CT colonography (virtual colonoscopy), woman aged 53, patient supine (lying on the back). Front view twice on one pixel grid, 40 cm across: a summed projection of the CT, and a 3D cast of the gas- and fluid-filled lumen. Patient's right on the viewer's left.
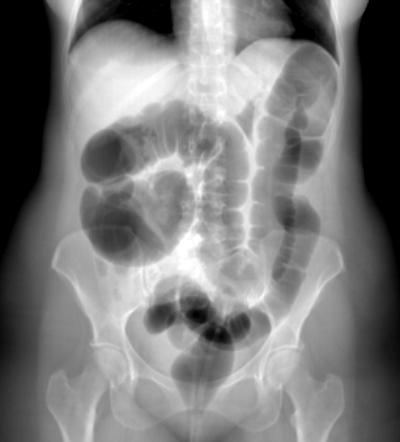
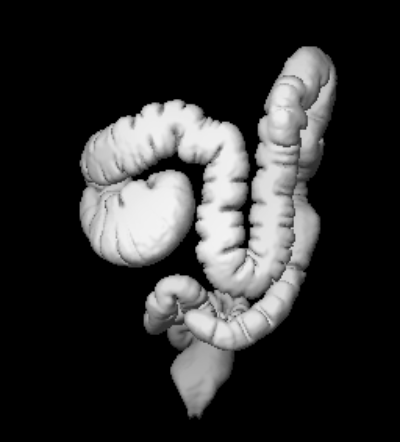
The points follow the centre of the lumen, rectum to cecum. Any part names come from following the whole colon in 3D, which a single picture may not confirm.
In pixels: boxes by their left, top, right and bottom edges, outlines as x,y pairs in turn, points as (x, y).
Rectum: (193, 410) -> (188, 373) -> (210, 362) -> (215, 345).
Upper rectum or lowest sigmoid colon: (215, 345) -> (182, 334) -> (199, 314).
Sigmoid colon: (199, 314) -> (184, 310) -> (155, 321) -> (161, 306) -> (182, 285) -> (191, 303) -> (212, 307) -> (243, 316) -> (228, 332) -> (197, 320) -> (216, 333) -> (252, 330) -> (279, 302).
Sigmoid-descending junction: (279, 302) -> (287, 274) -> (302, 238) -> (301, 220).
Descending colon: (301, 220) -> (287, 206) -> (291, 171) -> (305, 151) -> (311, 118) -> (325, 81).
Splenic flexure: (325, 81) -> (305, 69) -> (294, 92).
Transverse colon: (294, 92) -> (286, 118) -> (279, 151) -> (273, 190) -> (272, 226) -> (266, 265) -> (234, 278) -> (218, 244) -> (220, 206) -> (229, 167) -> (210, 138) -> (174, 124) -> (140, 142) -> (118, 154).
Hepatic flexure: (118, 154) -> (101, 155) -> (107, 174).
Ascending colon: (107, 174) -> (106, 208) -> (116, 228).
Upper cecum or lowest ascending colon: (116, 228) -> (134, 239).
Cecum: (134, 239) -> (163, 216).
The colon measures 179 cm along its middle. Lumen volume: 1,900 mL gas, 190 mL fluid. The largest share of the fluid, 60 mL, is in the descending colon. The lumen is widest in the upper cecum or lowest ascending colon (5.0 cm). The splenic flexure is 16 cm and the hepatic flexure 7 cm above the iliac crests. The transverse colon dips 5 cm below the iliac crests.